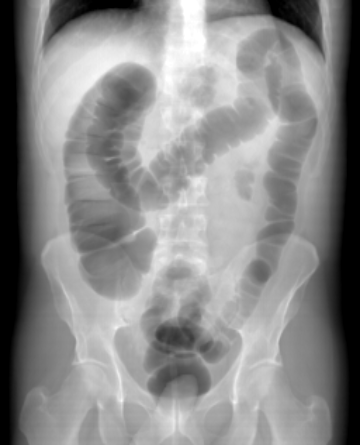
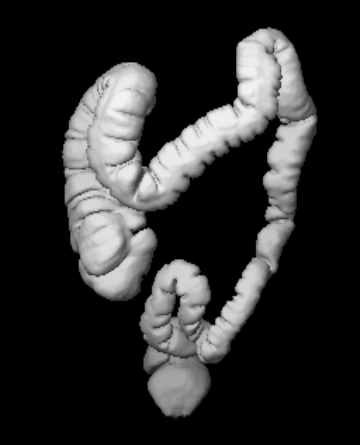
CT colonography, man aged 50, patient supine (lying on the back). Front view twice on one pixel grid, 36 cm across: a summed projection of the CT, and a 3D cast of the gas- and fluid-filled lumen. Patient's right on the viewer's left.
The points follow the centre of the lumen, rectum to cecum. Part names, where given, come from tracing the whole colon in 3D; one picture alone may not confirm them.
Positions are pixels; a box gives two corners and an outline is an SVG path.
Rectum: (x=168, y=409) to (x=185, y=379) to (x=169, y=353) to (x=168, y=337).
Rectosigmoid region: (x=168, y=337) to (x=192, y=341) to (x=175, y=347).
Sigmoid colon: (x=175, y=347) to (x=151, y=323) to (x=161, y=292) to (x=186, y=274) to (x=191, y=306) to (x=194, y=330) to (x=213, y=354) to (x=226, y=330) to (x=247, y=298) to (x=249, y=289).
Junction of the sigmoid and descending colon: (x=249, y=289) to (x=262, y=270) to (x=274, y=236) to (x=279, y=229).
Descending colon: (x=279, y=229) to (x=286, y=198) to (x=286, y=169) to (x=300, y=134) to (x=292, y=105) to (x=285, y=73) to (x=285, y=62).
Left colic (splenic) flexure: (x=285, y=62) to (x=257, y=47) to (x=254, y=64).
Transverse colon: (x=254, y=64) to (x=262, y=100) to (x=236, y=126) to (x=202, y=143) to (x=172, y=170) to (x=147, y=196) to (x=117, y=172) to (x=110, y=137) to (x=124, y=102) to (x=134, y=86).
Right colic (hepatic) flexure: (x=134, y=86) to (x=112, y=98) to (x=100, y=111).
Ascending colon: (x=100, y=111) to (x=89, y=148) to (x=99, y=185) to (x=97, y=194).
Upper cecum or lowest ascending colon: (x=97, y=194) to (x=108, y=226).
Cecum: (x=108, y=226) to (x=121, y=258) to (x=120, y=268).
Length along the centre, lowest rectum to cecum: 148 cm. Gas 1,750 mL, fluid 70 mL. Most fluid lies in the ascending colon (30 mL). Widest in the upper cecum or lowest ascending colon, 4.9 cm. The splenic flexure is 18 cm and the hepatic flexure 13 cm above the top of the iliac crests.